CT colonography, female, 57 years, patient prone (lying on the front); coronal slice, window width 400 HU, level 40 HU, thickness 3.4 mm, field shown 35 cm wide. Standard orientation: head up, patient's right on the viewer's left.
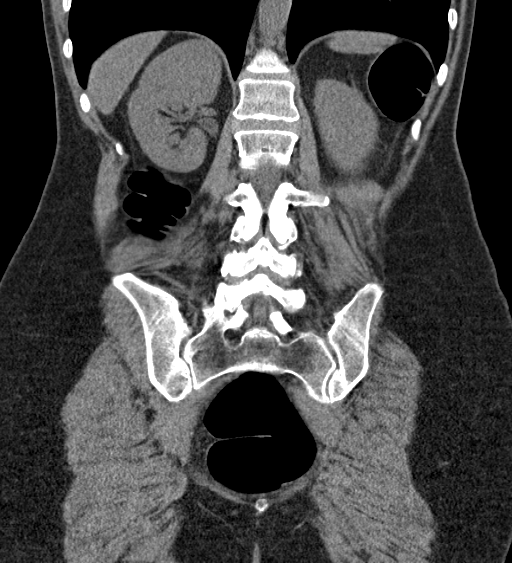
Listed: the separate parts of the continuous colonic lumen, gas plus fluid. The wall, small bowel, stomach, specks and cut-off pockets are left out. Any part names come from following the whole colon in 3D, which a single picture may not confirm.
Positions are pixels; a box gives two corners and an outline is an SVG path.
3 separate pieces of colon lumen.
1. Ascending colon near the hepatic flexure, on the patient's right: outline M140 173L157 175L166 187L181 189L187 196L186 204L181 205L182 211L179 214L166 213L172 219L170 223L159 220L152 224L154 226L147 227L146 219L142 215H134L127 210L126 203L131 196L138 195L144 199L150 197L148 193L138 191L130 184L132 177Z; 1.8 cm wide; gas-filled, no fluid.
2. Rectum near the sigmoid colon, near the midline: x1=206 y1=375 x2=313 y2=490; 3.8 cm wide; gas-filled, no fluid.
3. Descending colon running into the left colic (splenic) flexure, on the patient's left: x1=370 y1=46 x2=430 y2=120; 3.0 cm wide; gas-filled, no fluid.